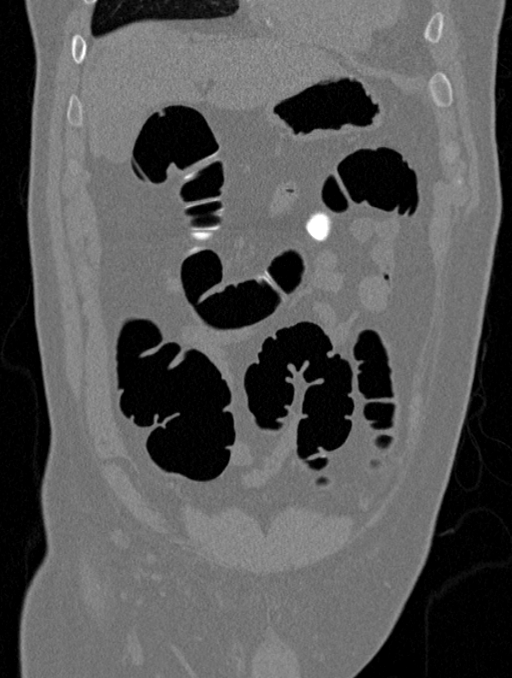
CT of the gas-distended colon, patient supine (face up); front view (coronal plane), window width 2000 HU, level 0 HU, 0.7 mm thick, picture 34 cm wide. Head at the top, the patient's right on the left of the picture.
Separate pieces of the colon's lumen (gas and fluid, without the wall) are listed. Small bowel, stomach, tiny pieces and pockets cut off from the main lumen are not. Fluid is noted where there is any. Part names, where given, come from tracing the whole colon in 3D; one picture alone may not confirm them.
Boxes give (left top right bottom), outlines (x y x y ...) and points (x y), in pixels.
Colon lumen: 12 pieces.
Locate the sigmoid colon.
On the patient's left, outline (298 323 317 325 331 346 326 357 338 354 347 362 346 395 353 405 343 415 350 420 344 441 332 449 317 446 304 458 297 441 300 420 309 416 303 412 305 394 325 379 306 381 308 359 298 370 288 362 292 376 284 381 293 394 283 405 286 414 274 420 277 428 257 423 245 387 265 340 276 340 277 331), 2.7 cm wide; on the patient's left, (308 458 325 469), 0.6 cm wide; sigmoid colon near the descending colon, on the patient's left, (354 330 391 398), 2.0 cm wide; on the patient's left, (364 402 393 428), 1.3 cm wide.
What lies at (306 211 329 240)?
Transverse colon, 1.4 cm wide, filled with fluid, tagged bright, near 1240 HU.
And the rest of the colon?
Stretch from the ascending colon to the cecum, on the patient's right, outline (133 320 147 320 161 338 156 345 144 349 139 358 175 343 179 349 167 370 179 365 187 352 194 349 206 356 225 382 230 396 221 411 231 414 234 437 231 445 224 447 229 450 227 463 215 477 194 480 183 473 168 471 148 451 151 432 159 426 165 429 168 421 179 416 178 411 161 422 156 412 151 424 139 425 133 413 128 417 122 410 124 389 119 387 118 341 124 325), 4.2 cm wide.
Right colic (hepatic) flexure, on the patient's right, outline (172 106 188 107 198 112 217 148 183 168 172 160 165 169 165 178 155 182 141 168 133 151 147 120 154 113 164 117 165 108), 3.5 cm wide.
Transverse colon running into the right colic (hepatic) flexure, on the patient's right, (181 160 223 229), 2.2 cm wide, fluid fills about 10%, near 140 HU, fluid at (185 199 219 207).
Transverse colon, near the midline, outline (202 250 211 250 216 255 221 277 198 296 197 305 216 293 222 293 229 285 236 288 240 283 254 281 263 287 267 284 277 295 273 311 240 327 219 328 205 321 188 300 181 274 184 261), 2.6 cm wide, gas-filled; some tagged residue lies along the wall.
Transverse colon, on the patient's left, (269 252 302 292), 1.9 cm wide, gas-filled; some tagged residue lies along the wall.
Transverse colon, on the patient's left, outline (329 177 332 177 334 179 337 187 346 200 345 209 336 211 331 209 325 203 322 191), 1.3 cm wide.
Transverse colon, on the patient's left, (338 148 417 213), 3.5 cm wide.